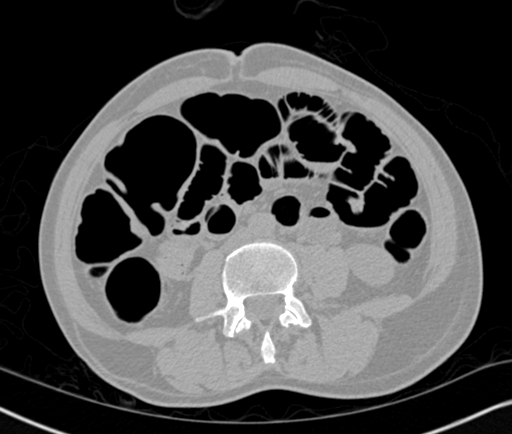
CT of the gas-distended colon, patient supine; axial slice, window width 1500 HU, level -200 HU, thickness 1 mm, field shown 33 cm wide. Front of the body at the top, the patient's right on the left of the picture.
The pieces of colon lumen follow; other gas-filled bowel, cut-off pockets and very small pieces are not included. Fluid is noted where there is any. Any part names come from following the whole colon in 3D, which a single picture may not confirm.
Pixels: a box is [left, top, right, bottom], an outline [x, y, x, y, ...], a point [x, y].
Height: about 3 cm above the top of the iliac crests. The open lumen of the colon shows in 5 places.
1. Loop of colon, on the patient's right: [76, 189, 140, 262]; 3.2 cm wide.
2. Loop of colon, on the patient's right: outline [154, 116, 179, 121, 191, 131, 195, 141, 191, 171, 176, 191, 173, 206, 168, 210, 158, 201, 149, 205, 163, 220, 157, 234, 150, 232, 107, 182, 123, 194, 128, 191, 123, 181, 105, 166, 108, 153, 124, 143, 128, 132]; 4.7 cm wide.
3. Loop of colon, on the patient's right: [106, 258, 159, 321]; 3.4 cm wide.
4. Loop of colon, near the midline: [181, 93, 279, 156]; 3.3 cm wide.
5. Loop of colon, on the patient's left: outline [407, 211, 415, 211, 422, 219, 425, 229, 419, 242, 414, 247, 405, 247, 403, 249, 408, 253, 408, 258, 399, 261, 386, 248, 385, 244, 386, 242, 395, 242, 390, 230, 393, 224]; 2.0 cm wide.